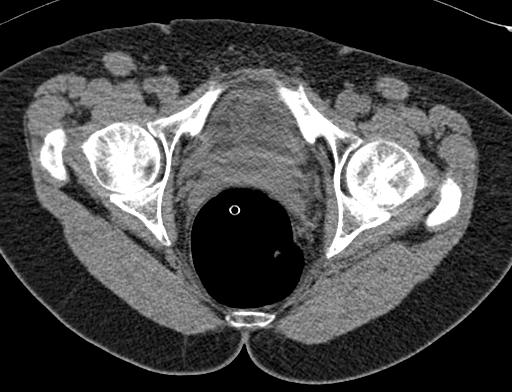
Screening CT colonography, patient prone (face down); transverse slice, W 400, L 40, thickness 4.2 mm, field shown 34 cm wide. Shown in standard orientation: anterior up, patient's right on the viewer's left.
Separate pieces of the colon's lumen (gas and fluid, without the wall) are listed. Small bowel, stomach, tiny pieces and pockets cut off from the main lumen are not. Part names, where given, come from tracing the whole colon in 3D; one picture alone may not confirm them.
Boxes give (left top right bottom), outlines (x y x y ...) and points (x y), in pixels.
Level: about 15 cm below the top of the iliac crests. The open lumen of the colon shows in one place.
1. Rectum, near the midline: (192 192 300 306); 5.4 cm wide; filled with gas.